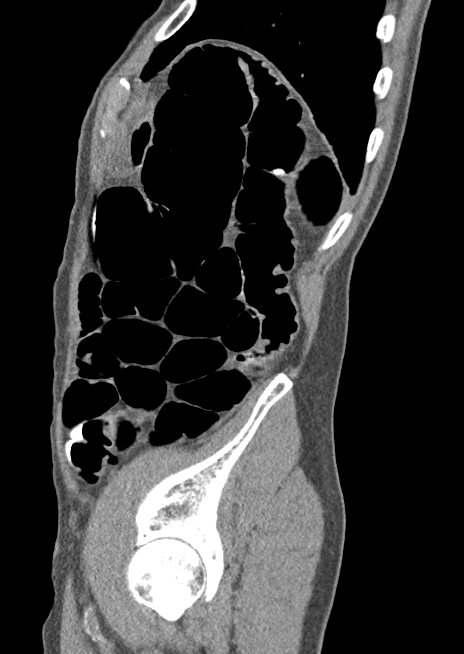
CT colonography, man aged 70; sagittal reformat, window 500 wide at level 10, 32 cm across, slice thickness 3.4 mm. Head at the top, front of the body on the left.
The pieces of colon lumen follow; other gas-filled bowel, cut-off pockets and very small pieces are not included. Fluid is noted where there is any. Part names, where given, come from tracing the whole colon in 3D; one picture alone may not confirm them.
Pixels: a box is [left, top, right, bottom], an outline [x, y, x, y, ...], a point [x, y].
Position: prone (lying on the front), as the fluid layers on the anterior side.
The plane lies 11 cm left of the midline. The open lumen of the colon shows in 5 places.
1. Sigmoid colon: outline [95, 421, 98, 422, 98, 428, 102, 437, 110, 442, 109, 444, 103, 440, 99, 442, 105, 453, 99, 457, 98, 468, 85, 469, 69, 461, 66, 455, 66, 445, 72, 439, 74, 429]; 2.3 cm wide; about 20% fluid, tagged (640 HU), fluid at [66, 426, 85, 462].
2. Transverse colon: [93, 188, 170, 279]; 4.0 cm wide; almost all gas.
3. Splenic flexure running into the transverse colon: outline [205, 46, 234, 51, 233, 59, 249, 94, 250, 110, 246, 121, 236, 125, 243, 138, 240, 179, 229, 200, 220, 241, 200, 260, 194, 273, 182, 279, 154, 214, 156, 211, 163, 220, 165, 216, 159, 207, 168, 213, 171, 208, 149, 196, 145, 187, 152, 185, 145, 184, 142, 178, 147, 154, 153, 146, 168, 152, 174, 150, 154, 142, 157, 131, 167, 130, 156, 127, 158, 105, 170, 90, 191, 96, 171, 86, 171, 73, 190, 51, 198, 48, 205, 53]; 5.2 cm wide.
4. Descending colon: outline [248, 170, 270, 175, 281, 184, 280, 215, 293, 249, 288, 268, 278, 260, 270, 270, 273, 277, 285, 278, 272, 291, 276, 296, 288, 297, 295, 324, 286, 342, 280, 339, 275, 346, 270, 337, 263, 336, 268, 316, 247, 300, 247, 277, 236, 244, 240, 235, 250, 234, 243, 226, 262, 224, 260, 220, 241, 220, 237, 214, 240, 194, 248, 187, 244, 185]; 2.7 cm wide.
5. Descending colon near the splenic flexure: outline [242, 55, 266, 70, 274, 87, 284, 88, 284, 102, 293, 101, 299, 108, 294, 127, 301, 133, 301, 146, 290, 165, 267, 167, 252, 164, 249, 160, 250, 137, 259, 132, 251, 129, 249, 124, 262, 99, 256, 91, 256, 73]; 3.0 cm wide.